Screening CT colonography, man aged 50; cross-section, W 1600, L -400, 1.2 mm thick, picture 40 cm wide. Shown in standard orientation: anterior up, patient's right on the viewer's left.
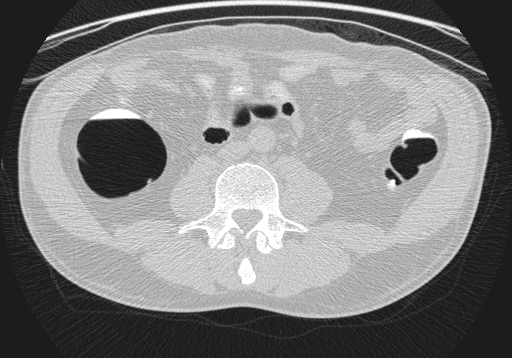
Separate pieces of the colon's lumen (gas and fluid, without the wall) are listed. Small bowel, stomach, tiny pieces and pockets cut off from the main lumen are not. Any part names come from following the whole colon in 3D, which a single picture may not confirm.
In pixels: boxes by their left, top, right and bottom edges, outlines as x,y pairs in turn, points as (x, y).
Position: prone, as the fluid layers on the front side.
The slice lies about 1 cm above the top of the iliac crests. The open lumen of the colon shows in 5 places.
1. Ascending colon, on the patient's right: (l=77, t=109, r=165, b=197); 5.9 cm wide; fluid fills about 5%, tagged (770 HU), up to 10 mm deep, fluid at (l=90, t=109, r=140, b=121).
2. Sigmoid colon, near the midline: (l=234, t=108, r=249, b=124); 0.9 cm wide; gas only.
3. Sigmoid colon, near the midline: (l=253, t=106, r=275, b=117); 0.8 cm wide; filled with gas.
4. Junction of the sigmoid and descending colon, on the patient's left: (l=386, t=169, r=400, b=184); 0.5 cm wide; gas, with bright residue at its wall.
5. Descending colon, on the patient's left: outline (411,129,432,135,436,152,429,160,416,165,416,173,409,178,405,178,395,169,390,160,396,148,401,147,405,149,408,147,409,144,403,137,404,133); 2.1 cm wide; fluid fills about 15%, tagged bright, near 670 HU, up to 9 mm deep, fluid at (l=403, t=129, r=433, b=140).